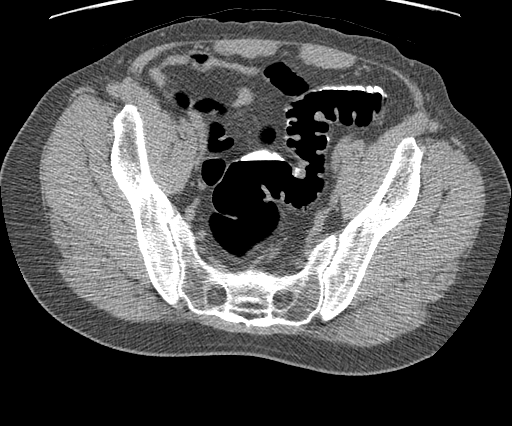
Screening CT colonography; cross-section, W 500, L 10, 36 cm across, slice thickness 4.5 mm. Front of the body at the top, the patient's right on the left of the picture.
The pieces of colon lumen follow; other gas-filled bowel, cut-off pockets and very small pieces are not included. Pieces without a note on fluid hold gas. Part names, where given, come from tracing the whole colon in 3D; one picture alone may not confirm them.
In pixels: boxes by their left, top, right and bottom edges, outlines as x,y pairs in turn, points as (x, y).
Position: prone (face down), as the fluid layers on the anterior side.
Height: about 8 cm below the top of the iliac crests. The open lumen of the colon shows in one place.
1. Colon, across the midline: outline (347,86,382,91,367,123,356,121,354,108,350,123,341,120,336,104,334,119,317,108,312,121,326,125,312,132,325,139,313,151,322,157,315,173,319,188,298,206,286,202,283,189,276,197,260,181,261,201,273,204,276,219,243,249,231,251,211,223,216,215,240,219,218,210,213,200,229,168,264,151,282,158,290,175,303,181,311,162,288,145,289,139,303,138,288,132,299,118,287,113,323,87); 2.9 cm wide; fluid fills about 5%, contrast-tagged, about 1100 HU, up to 8 mm deep, fluid at (l=340, t=86, r=382, b=95) and (l=238, t=151, r=283, b=161).